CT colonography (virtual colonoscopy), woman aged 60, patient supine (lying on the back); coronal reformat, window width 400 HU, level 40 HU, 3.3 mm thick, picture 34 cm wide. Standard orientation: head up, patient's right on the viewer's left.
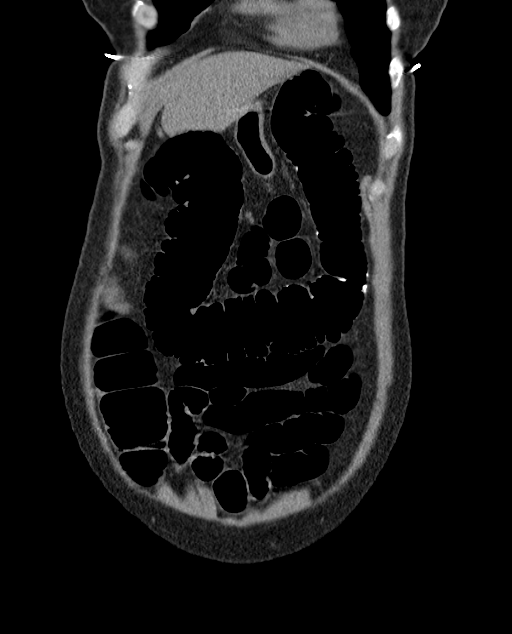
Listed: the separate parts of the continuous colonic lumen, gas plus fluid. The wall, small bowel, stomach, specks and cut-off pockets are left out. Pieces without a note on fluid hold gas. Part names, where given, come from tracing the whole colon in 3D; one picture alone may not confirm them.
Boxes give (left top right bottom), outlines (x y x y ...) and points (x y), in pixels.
The open lumen of the colon shows in 6 places.
1. Cecum-ascending junction, on the patient's right: (93 320 144 354); 2.0 cm wide.
2. Cecum-ascending junction, on the patient's right: (96 352 154 389); 2.1 cm wide.
3. Cecum, on the patient's right: (101 389 165 444); 3.4 cm wide.
4. Cecum, on the patient's right: (122 451 164 483); 1.8 cm wide.
5. Transverse colon running into the hepatic flexure, across the midline: outline (308 72 328 88 329 112 320 112 314 101 313 111 303 106 301 115 330 122 320 136 333 132 342 139 332 153 346 150 351 159 346 166 355 173 354 241 364 262 356 312 335 340 323 332 320 341 313 332 313 346 298 344 296 352 275 351 271 338 262 341 265 353 250 355 243 344 236 360 227 349 220 363 208 363 202 355 184 363 182 353 157 346 158 329 150 328 145 311 147 286 161 278 155 272 158 255 167 254 162 245 179 238 167 231 170 213 179 215 178 207 188 210 191 203 174 195 191 173 179 180 174 176 171 187 157 160 176 138 212 133 223 143 220 151 228 148 240 167 241 201 232 238 208 291 187 308 191 316 214 304 225 315 226 302 239 298 244 304 251 297 256 307 262 291 278 305 280 293 291 286 301 287 313 301 311 285 323 276 349 284 346 275 323 264 323 244 332 241 320 237 300 165 273 130 283 86); 3.6 cm wide; gas-filled; some tagged residue lies along the wall.
6. Hepatic flexure, on the patient's right: outline (151 161 155 162 158 174 164 184 165 189 163 192 158 191 146 178 147 166); 0.8 cm wide.